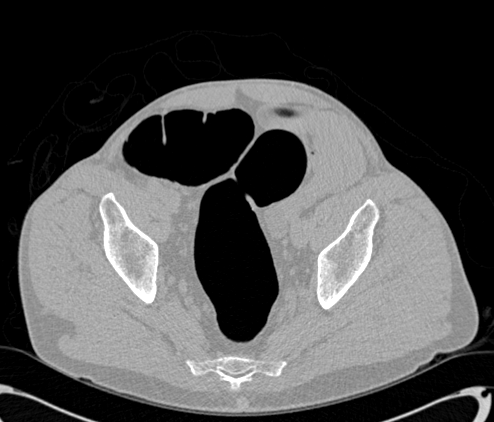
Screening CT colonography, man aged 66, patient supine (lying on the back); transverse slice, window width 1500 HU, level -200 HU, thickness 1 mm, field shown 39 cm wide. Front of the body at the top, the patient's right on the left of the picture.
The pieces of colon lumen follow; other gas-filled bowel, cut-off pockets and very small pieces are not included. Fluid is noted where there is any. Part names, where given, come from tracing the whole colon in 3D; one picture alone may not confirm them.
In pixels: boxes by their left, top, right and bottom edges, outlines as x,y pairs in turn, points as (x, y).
Level: about 11 cm below the top of the iliac crests. 2 separate pieces of colon lumen.
1. Colon, on the patient's right: (l=123, t=109, r=253, b=185); 4.7 cm wide.
2. Colon, across the midline: outline (271,130,289,132,300,141,305,170,291,193,266,205,259,206,248,193,244,194,269,249,277,294,256,334,248,340,234,340,221,330,215,306,196,270,195,236,200,206,211,186,227,179,237,181,236,168,256,140); 5.9 cm wide.